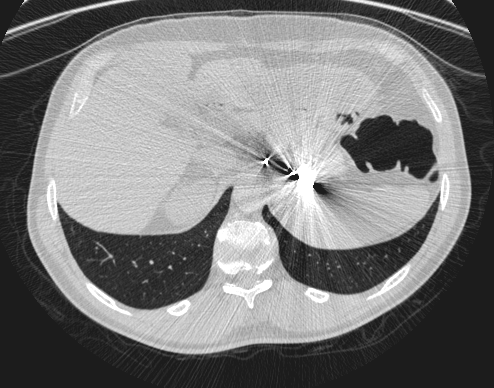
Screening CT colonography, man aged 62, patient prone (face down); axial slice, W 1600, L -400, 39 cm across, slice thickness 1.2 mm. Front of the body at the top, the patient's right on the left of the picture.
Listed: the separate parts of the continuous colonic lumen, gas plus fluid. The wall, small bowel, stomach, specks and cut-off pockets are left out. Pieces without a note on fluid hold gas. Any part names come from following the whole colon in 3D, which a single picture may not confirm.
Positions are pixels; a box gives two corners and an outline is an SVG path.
Height: about 16 cm above the iliac crests. Colon lumen: one piece.
| Part | Side | Place | Width |
| --- | --- | --- | --- |
| colon | on the patient's left | x1=341 y1=116 x2=435 y2=177 | 3.6 cm |